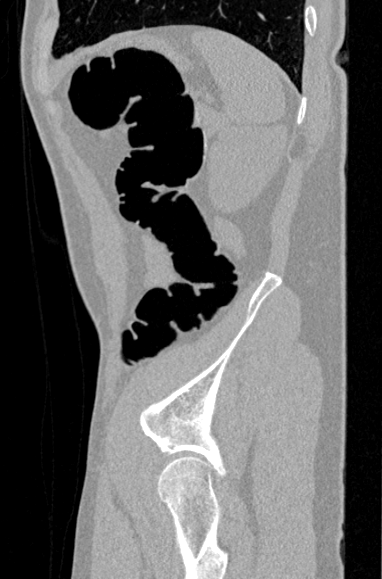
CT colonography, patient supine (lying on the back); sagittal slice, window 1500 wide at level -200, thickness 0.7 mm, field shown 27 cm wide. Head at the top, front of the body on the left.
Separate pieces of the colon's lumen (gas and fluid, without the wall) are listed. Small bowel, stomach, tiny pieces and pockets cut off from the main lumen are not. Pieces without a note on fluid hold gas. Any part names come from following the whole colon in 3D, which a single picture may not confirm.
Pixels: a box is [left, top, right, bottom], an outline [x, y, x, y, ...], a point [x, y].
The plane lies 10 cm left of the midline. Colon lumen: one piece.
1. Stretch from the sigmoid-descending junction to the splenic flexure: outline [129, 48, 168, 60, 183, 84, 179, 95, 198, 108, 199, 123, 190, 128, 206, 134, 205, 155, 183, 184, 146, 180, 139, 186, 157, 192, 153, 204, 172, 191, 171, 201, 185, 195, 193, 202, 214, 242, 212, 254, 233, 266, 236, 279, 230, 283, 236, 290, 209, 319, 197, 313, 198, 328, 182, 330, 170, 320, 174, 339, 154, 355, 128, 357, 127, 363, 123, 333, 128, 330, 136, 340, 132, 324, 148, 324, 136, 314, 148, 291, 163, 289, 172, 297, 170, 286, 185, 283, 198, 297, 201, 289, 215, 287, 213, 281, 183, 277, 167, 243, 149, 225, 143, 228, 139, 219, 120, 212, 126, 195, 117, 189, 118, 169, 125, 170, 121, 164, 132, 151, 155, 147, 133, 147, 129, 141, 130, 127, 138, 123, 125, 117, 142, 96, 130, 96, 118, 120, 102, 129, 74, 112, 69, 91, 77, 69, 84, 65, 88, 73, 99, 57, 109, 58, 114, 69, 116, 51]; 3.8 cm wide; a little fluid, up to 6 mm deep, fluid at [191, 106, 199, 125] and [202, 132, 206, 155].